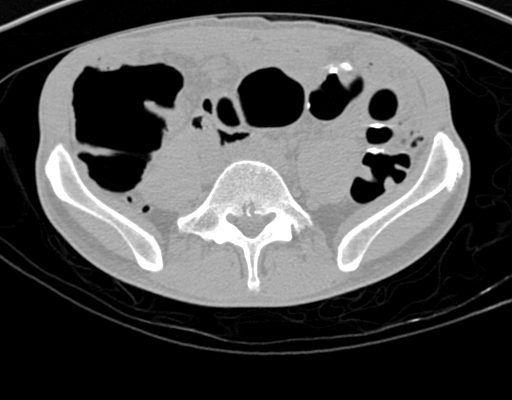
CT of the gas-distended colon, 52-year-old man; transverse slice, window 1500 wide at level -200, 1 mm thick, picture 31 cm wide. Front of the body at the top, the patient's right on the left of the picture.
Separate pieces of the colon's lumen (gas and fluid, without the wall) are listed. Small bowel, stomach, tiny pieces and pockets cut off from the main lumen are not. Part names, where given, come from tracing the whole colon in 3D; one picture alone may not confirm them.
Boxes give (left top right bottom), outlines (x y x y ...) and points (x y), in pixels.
Patient prone (lying on the front): fluid settles along the anterior wall.
Level: about 2 cm below the iliac crests. The open lumen of the colon shows in 7 places.
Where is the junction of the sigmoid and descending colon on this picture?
On the patient's left, outline (367 153 390 157 404 154 408 157 409 164 407 167 395 162 393 167 404 172 404 177 396 182 391 175 386 175 382 183 383 191 368 201 359 202 354 199 351 193 355 179 359 178 371 183 377 181 372 168 363 163), 1.3 cm wide, gas, with bright residue at its wall; on the patient's left, (367 128 391 143), 0.8 cm wide, gas-filled; some tagged residue lies along the wall; on the patient's left, (369 90 396 119), 1.6 cm wide, gas only.
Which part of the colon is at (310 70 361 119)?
Sigmoid colon, 1.9 cm wide, gas-filled; some tagged residue lies along the wall.
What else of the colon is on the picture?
Cecum near the ascending colon, on the patient's right, (73 53 182 191), 4.3 cm wide, about 10% fluid, not tagged, about 20 HU, up to 12 mm deep, fluid at (91 53 168 71).
Sigmoid colon, near the midline, (217 99 238 125), 1.0 cm wide, gas-filled, no fluid.
Sigmoid colon, near the midline, (238 68 303 126), 3.4 cm wide, filled with gas.